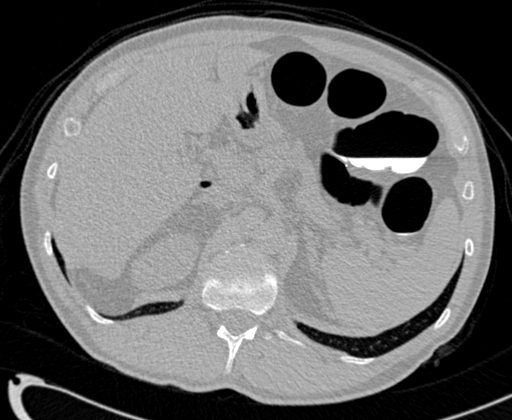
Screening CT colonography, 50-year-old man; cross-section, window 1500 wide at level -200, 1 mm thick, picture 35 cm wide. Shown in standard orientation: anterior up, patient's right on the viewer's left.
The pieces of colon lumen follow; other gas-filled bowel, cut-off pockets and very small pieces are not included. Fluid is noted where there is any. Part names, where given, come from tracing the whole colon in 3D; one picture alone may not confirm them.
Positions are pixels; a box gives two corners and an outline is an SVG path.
Patient supine (face up): fluid settles along the posterior wall.
Height: about 11 cm above the top of the iliac crests. The open lumen of the colon shows in 5 places.
| Part | Side | Place | Width | Content |
| --- | --- | --- | --- | --- |
| transverse colon | on the patient's left | x1=272 y1=52 x2=325 y2=105 | 3.5 cm | gas |
| left colic (splenic) flexure running into the transverse colon | on the patient's left | outline M325 154L341 162L350 177L370 182L373 186L378 187L379 197L377 200L374 201L371 194L363 203L352 205L350 202H341L336 196L332 195L322 182V156Z | 1.9 cm | gas |
| transverse colon | on the patient's left | x1=328 y1=69 x2=385 y2=117 | 3.2 cm | gas |
| transverse colon | on the patient's left | x1=334 y1=111 x2=437 y2=172 | 3.8 cm | 20% of it is fluid, tagged bright, near 880 HU, up to 12 mm deep, fluid at x1=341 y1=155 x2=425 y2=172 |
| descending colon near the left colic (splenic) flexure | on the patient's left | x1=382 y1=177 x2=431 y2=236 | 3.0 cm | 5% of it is fluid, up to 3 mm deep, fluid at x1=396 y1=232 x2=414 y2=236 |
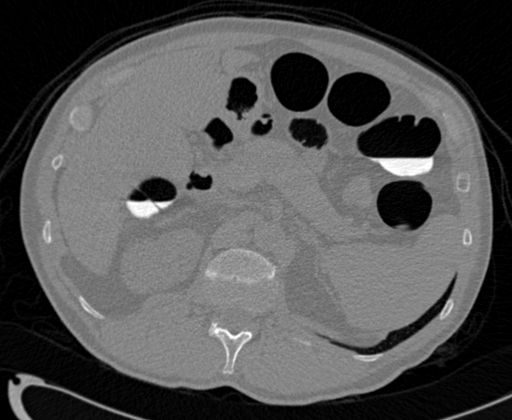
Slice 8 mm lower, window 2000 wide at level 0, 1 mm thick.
Colon lumen: 5 pieces.
| Part | Side | Place | Width | Content |
| --- | --- | --- | --- | --- |
| right colic (hepatic) flexure | on the patient's right | x1=127 y1=179 x2=174 y2=217 | 2.1 cm | 45% of it is fluid, tagged bright, near 910 HU, up to 14 mm deep, fluid at x1=127 y1=198 x2=171 y2=217 |
| transverse colon | on the patient's left | x1=271 y1=53 x2=327 y2=110 | 3.6 cm | gas |
| transverse colon | on the patient's left | x1=328 y1=73 x2=389 y2=125 | 3.5 cm | gas |
| transverse colon | on the patient's left | x1=358 y1=116 x2=440 y2=175 | 3.5 cm | about 25% fluid, contrast-tagged, about 920 HU, up to 14 mm deep, fluid at x1=370 y1=155 x2=431 y2=175 |
| descending colon near the left colic (splenic) flexure | on the patient's left | x1=377 y1=181 x2=431 y2=228 | 2.9 cm | gas |
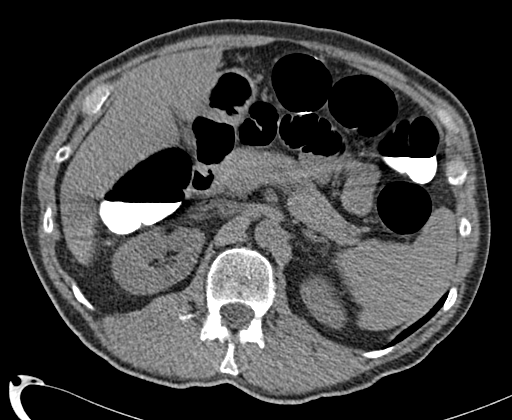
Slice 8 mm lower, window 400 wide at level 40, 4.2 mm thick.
The open lumen of the colon shows in 5 places.
| Part | Side | Place | Width | Content |
| --- | --- | --- | --- | --- |
| transverse colon running into the right colic (hepatic) flexure | on the patient's right | outline M171 151L183 154L188 162V179L183 186L177 187L182 193L177 207L159 220L141 223L129 232L111 230L104 221L107 197L114 194L115 188L137 167Z | 3.8 cm | about 40% fluid, contrast-tagged, about 890 HU, up to 24 mm deep, fluid at x1=104 y1=199 x2=179 y2=233 |
| transverse colon | on the patient's left | x1=273 y1=55 x2=329 y2=110 | 3.5 cm | gas |
| transverse colon | on the patient's left | x1=330 y1=77 x2=394 y2=132 | 3.3 cm | gas |
| descending colon near the left colic (splenic) flexure | on the patient's left | x1=378 y1=183 x2=430 y2=232 | 3.3 cm | gas |
| transverse colon | on the patient's left | outline M419 118L428 120L437 137L433 152L434 172L425 182H418L405 171L393 166L386 159L384 149L397 130L405 125L404 150L409 151L414 143L413 124Z | 2.2 cm | fluid fills about 40%, contrast-tagged, about 960 HU, up to 19 mm deep, fluid at x1=386 y1=155 x2=434 y2=182 |